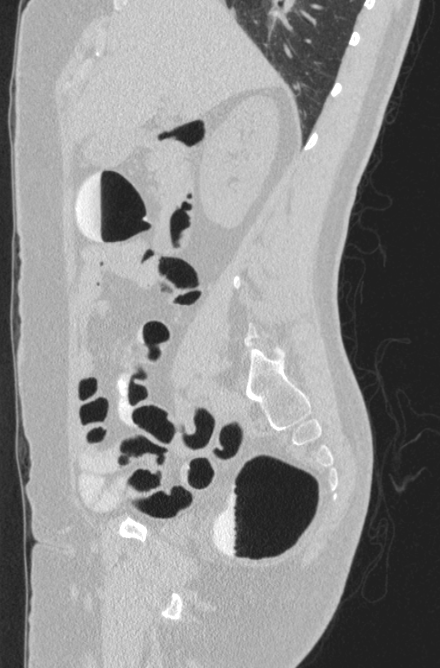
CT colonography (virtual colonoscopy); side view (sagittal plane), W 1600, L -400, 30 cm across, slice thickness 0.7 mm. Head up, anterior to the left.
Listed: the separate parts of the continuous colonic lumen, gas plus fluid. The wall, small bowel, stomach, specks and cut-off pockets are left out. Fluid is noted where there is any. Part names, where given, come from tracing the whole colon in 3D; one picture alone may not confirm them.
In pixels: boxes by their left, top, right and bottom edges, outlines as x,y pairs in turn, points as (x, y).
Patient prone (lying on the front): fluid settles along the front wall.
The plane lies 4 cm right of the midline. 2 separate pieces of colon lumen.
| Part | Place | Width | Content |
| --- | --- | --- | --- |
| transverse colon | (l=73, t=171, r=149, b=241) | 4.4 cm | fluid fills about 40%, tagged bright, near 260 HU, up to 22 mm deep, fluid at (l=73, t=171, r=104, b=241) |
| rectum | (l=213, t=457, r=317, b=558) | 5.4 cm | about 15% fluid, tagged (280 HU), up to 17 mm deep, fluid at (l=213, t=494, r=238, b=552) |